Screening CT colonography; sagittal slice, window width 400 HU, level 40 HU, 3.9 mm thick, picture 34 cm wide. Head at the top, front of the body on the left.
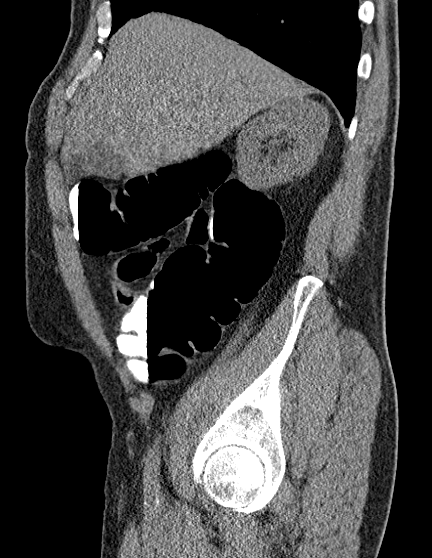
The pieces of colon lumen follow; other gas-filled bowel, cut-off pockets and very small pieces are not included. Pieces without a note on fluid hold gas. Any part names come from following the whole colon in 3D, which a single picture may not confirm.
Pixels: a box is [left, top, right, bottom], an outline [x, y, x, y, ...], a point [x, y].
Patient prone: fluid settles along the front wall.
The plane lies 9 cm right of the midline. The open lumen of the colon shows in 3 places.
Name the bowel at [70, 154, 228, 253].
Transverse colon running into the right colic (hepatic) flexure, 3.7 cm wide, about 5% fluid, contrast-tagged, about 700 HU, up to 8 mm deep, fluid at [70, 185, 79, 236].
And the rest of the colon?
Ascending colon near the cecum, outline [231, 180, 259, 195, 256, 201, 273, 203, 278, 208, 283, 234, 276, 241, 280, 247, 266, 279, 247, 301, 231, 298, 238, 309, 228, 322, 222, 323, 212, 313, 207, 316, 219, 329, 212, 347, 201, 349, 188, 338, 185, 342, 191, 350, 189, 354, 169, 344, 146, 358, 121, 351, 117, 338, 137, 336, 132, 331, 122, 331, 123, 318, 137, 298, 151, 297, 155, 291, 151, 283, 168, 259, 181, 249, 195, 247, 202, 251, 203, 262, 210, 267, 214, 260, 210, 245, 232, 250, 226, 240, 215, 238, 214, 234, 214, 197], 5.0 cm wide, about 10% fluid, contrast-tagged, about 720 HU, up to 26 mm deep, fluid at [117, 296, 149, 358].
Cecum near the ascending colon, [127, 355, 182, 378], 1.6 cm wide, about 30% fluid, tagged (730 HU), up to 18 mm deep, fluid at [127, 363, 149, 378].